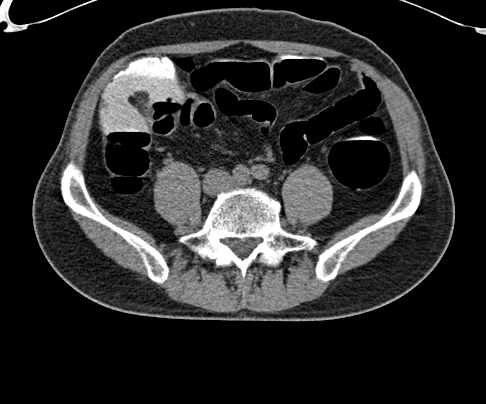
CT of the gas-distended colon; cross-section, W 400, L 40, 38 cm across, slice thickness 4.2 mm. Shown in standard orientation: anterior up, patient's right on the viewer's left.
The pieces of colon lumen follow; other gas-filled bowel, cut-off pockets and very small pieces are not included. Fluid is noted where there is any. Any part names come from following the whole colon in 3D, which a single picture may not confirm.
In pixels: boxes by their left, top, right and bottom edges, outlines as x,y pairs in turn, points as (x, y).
Position: prone, as the fluid layers on the anterior side.
Height: about 2 cm below the iliac crests. Colon lumen: 6 pieces.
| Part | Side | Place | Width | Content |
| --- | --- | --- | --- | --- |
| colonic loop | on the patient's right | (l=107, t=119, r=148, b=174) | 2.0 cm | about 30% fluid, near 140 HU, up to 13 mm deep, fluid at (l=108, t=119, r=148, b=134) |
| colonic loop | on the patient's right | (l=115, t=179, r=138, b=191) | 1.0 cm | gas |
| colonic loop | near the midline | (l=194, t=61, r=268, b=89) | 2.0 cm | gas |
| colonic loop | near the midline | (l=275, t=65, r=282, b=83) | 0.6 cm | gas |
| colonic loop | on the patient's left | (l=282, t=57, r=323, b=80) | 1.8 cm | gas-filled; some tagged residue lies along the wall |
| colonic loop | on the patient's left | (l=330, t=141, r=387, b=186) | 3.5 cm | gas, with bright residue at its wall |